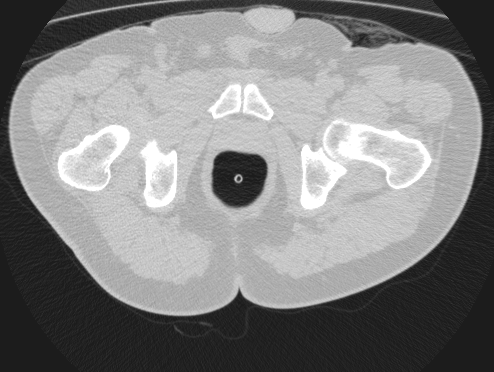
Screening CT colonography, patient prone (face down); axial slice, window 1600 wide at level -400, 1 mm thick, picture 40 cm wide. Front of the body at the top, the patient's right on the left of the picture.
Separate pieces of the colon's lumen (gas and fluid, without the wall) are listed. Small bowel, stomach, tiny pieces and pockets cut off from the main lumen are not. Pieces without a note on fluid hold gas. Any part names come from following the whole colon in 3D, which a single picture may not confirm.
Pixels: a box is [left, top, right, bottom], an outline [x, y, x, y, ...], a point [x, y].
Height: about 17 cm below the top of the iliac crests. One piece of colon lumen.
1. Rectum, near the midline: [213, 152, 266, 205]; 3.9 cm wide.
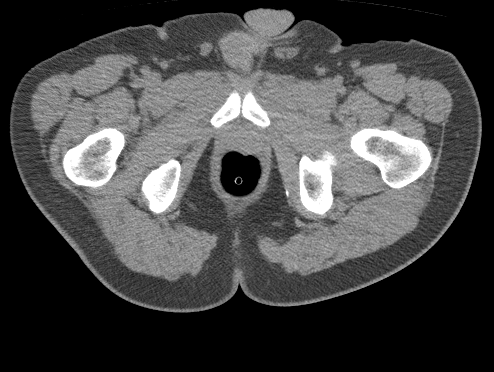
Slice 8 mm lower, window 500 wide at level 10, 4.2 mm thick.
Colon lumen: one piece.
1. Rectum, near the midline: [223, 153, 257, 189]; 1.6 cm wide.